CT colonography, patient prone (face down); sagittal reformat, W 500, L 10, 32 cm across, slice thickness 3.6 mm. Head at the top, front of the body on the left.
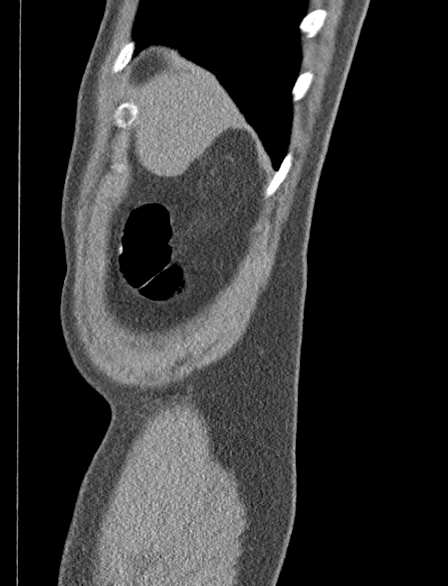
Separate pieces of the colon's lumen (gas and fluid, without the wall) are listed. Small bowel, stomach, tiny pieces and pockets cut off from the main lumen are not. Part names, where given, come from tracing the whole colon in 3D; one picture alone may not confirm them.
In pixels: boxes by their left, top, right and bottom edges, outlines as x,y pairs in turn, points as (x, y).
The plane lies 13 cm left of the midline. The open lumen of the colon shows in 2 places.
| Part | Place | Width | Content |
| --- | --- | --- | --- |
| colon | (l=122, t=205, r=169, b=285) | 2.8 cm | gas-filled, no fluid |
| colon | outline (173,267,176,267,178,269,179,279,172,290,159,296,158,298,151,298,150,296,141,292,159,275) | 1.4 cm | gas only |